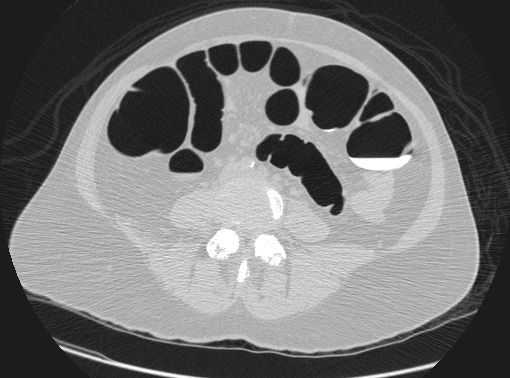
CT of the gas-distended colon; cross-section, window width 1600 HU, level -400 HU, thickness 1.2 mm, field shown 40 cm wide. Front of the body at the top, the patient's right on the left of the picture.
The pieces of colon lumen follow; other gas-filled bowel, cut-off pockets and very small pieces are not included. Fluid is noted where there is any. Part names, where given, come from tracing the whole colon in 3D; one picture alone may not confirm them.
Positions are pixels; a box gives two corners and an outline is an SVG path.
Position: supine, as the fluid layers on the back side.
Height: at the iliac crests. 5 separate pieces of colon lumen.
1. Loop of colon, on the patient's right: x1=108 y1=67 x2=188 y2=155; 4.9 cm wide.
2. Loop of colon, on the patient's left: outline M271 135H280L279 141H283L286 135H293L304 144L309 142L314 146L341 188L342 205L338 213L330 211L334 203L321 205L311 196L301 175L293 174L287 165L279 167L273 164L270 161L271 152L264 160L257 156V147Z; 2.5 cm wide.
3. Loop of colon, on the patient's left: x1=306 y1=66 x2=367 y2=131; 4.3 cm wide.
4. Loop of colon, on the patient's left: x1=347 y1=113 x2=410 y2=168; 3.6 cm wide; 25% of it is fluid, tagged (1060 HU), up to 12 mm deep, fluid at x1=351 y1=154 x2=408 y2=168.
5. Loop of colon, on the patient's left: outline M380 93H383L388 97L392 104V108L376 113L364 120H360L365 106L374 96Z; 1.4 cm wide.